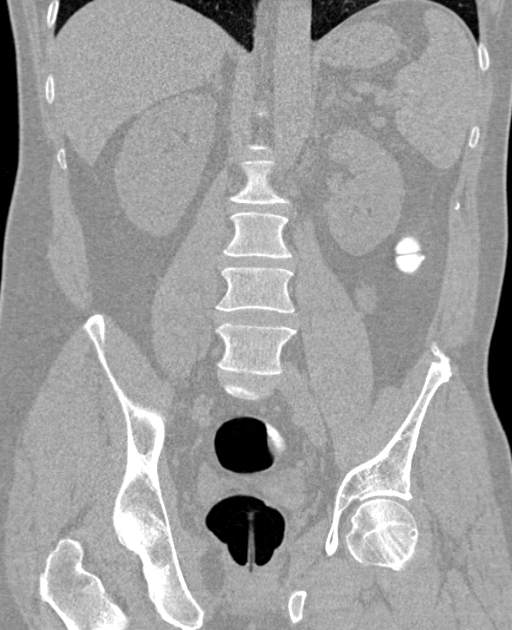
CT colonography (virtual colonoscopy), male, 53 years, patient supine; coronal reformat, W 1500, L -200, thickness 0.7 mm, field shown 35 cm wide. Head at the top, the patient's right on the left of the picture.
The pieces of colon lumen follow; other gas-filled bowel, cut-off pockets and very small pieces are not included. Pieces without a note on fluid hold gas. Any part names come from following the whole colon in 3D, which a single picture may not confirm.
Positions are pixels; a box gives two corners and an outline is an SVG path.
3 separate pieces of colon lumen.
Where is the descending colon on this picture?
On the patient's left, x1=396 y1=237 x2=424 y2=272, 1.4 cm wide, filled with fluid, tagged bright, near 680 HU.
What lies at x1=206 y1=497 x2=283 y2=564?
Rectum, 2.6 cm wide.
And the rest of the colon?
Rectosigmoid region, near the midline, x1=215 y1=418 x2=271 y2=472, 3.5 cm wide, gas-filled; some tagged residue lies along the wall.